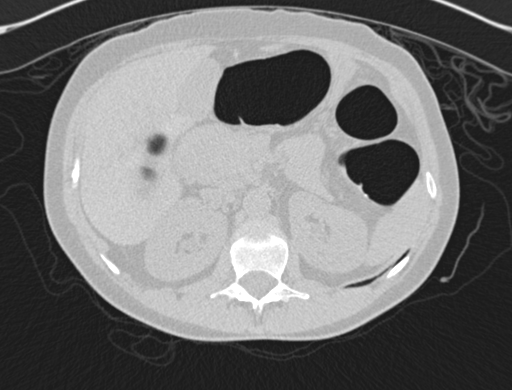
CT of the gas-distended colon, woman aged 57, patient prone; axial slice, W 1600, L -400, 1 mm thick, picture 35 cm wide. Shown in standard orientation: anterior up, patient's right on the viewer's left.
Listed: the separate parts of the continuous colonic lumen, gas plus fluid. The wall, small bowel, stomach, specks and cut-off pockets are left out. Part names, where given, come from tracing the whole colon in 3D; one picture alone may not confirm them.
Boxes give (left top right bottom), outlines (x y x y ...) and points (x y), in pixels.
The slice lies about 11 cm above the top of the iliac crests. 3 separate pieces of colon lumen.
| Part | Side | Place | Width | Content |
| --- | --- | --- | --- | --- |
| transverse colon | near the midline | (214 50 329 124) | 4.6 cm | no fluid |
| transverse colon near the left colic (splenic) flexure | on the patient's left | (336 86 396 138) | 3.5 cm | gas only |
| descending colon | on the patient's left | (343 140 418 204) | 3.7 cm | no fluid |